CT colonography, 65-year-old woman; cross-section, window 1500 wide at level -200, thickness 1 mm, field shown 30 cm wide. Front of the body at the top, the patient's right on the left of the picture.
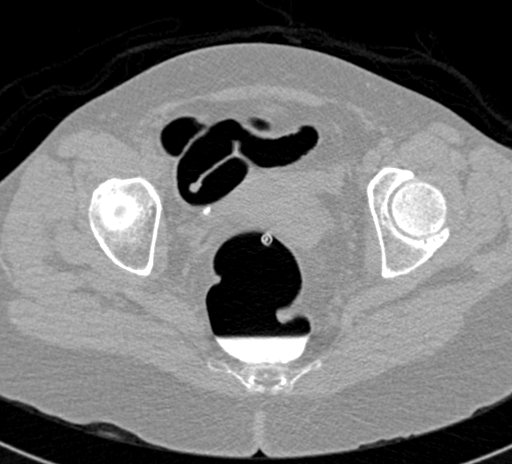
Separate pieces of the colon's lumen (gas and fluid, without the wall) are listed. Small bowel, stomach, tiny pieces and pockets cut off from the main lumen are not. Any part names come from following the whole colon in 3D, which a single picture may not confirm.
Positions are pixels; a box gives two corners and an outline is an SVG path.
Position: supine, as the fluid layers on the back side.
Level: about 11 cm below the top of the iliac crests. One piece of colon lumen.
1. Rectum near the sigmoid colon, near the midline: x1=206 y1=233 x2=309 y2=372; 4.1 cm wide; about 25% fluid, tagged (780 HU), up to 23 mm deep, fluid at x1=215 y1=333 x2=306 y2=372.